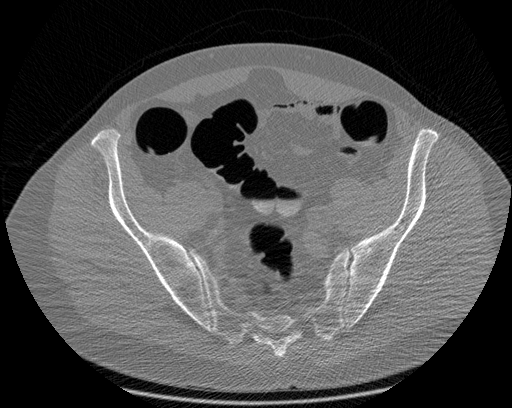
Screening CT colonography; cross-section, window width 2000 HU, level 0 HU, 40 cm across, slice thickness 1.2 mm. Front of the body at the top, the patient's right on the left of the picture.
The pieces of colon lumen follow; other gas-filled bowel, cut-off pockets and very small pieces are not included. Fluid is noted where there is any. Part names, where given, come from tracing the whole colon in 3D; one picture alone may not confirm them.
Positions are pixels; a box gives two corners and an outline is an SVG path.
Patient supine: fluid settles along the back wall.
Level: about 10 cm below the iliac crests. Colon lumen: 4 pieces.
| Part | Side | Place | Width | Content |
| --- | --- | --- | --- | --- |
| loop of colon | on the patient's right | x1=136 y1=108 x2=186 y2=154 | 3.3 cm | gas |
| loop of colon | near the midline | outline M238 100H245L253 108L256 123L251 132L235 123L244 136L231 143L233 147L243 146L236 158L246 154L253 162V171L264 170L277 189L286 188L295 193L299 206L291 215L256 210L241 191L244 179L227 181L217 173L223 164L208 167L193 152L191 139L197 126L204 119H211L219 108Z | 3.1 cm | about 15% fluid, near 200 HU, up to 16 mm deep, fluid at x1=247 y1=196 x2=299 y2=216 |
| loop of colon | near the midline | outline M261 225L263 227L268 226L279 229L283 233L278 242L286 241L289 243L291 248L287 255L289 256V262L291 264L286 266L289 268V270L286 271L288 273L287 275L285 273L282 274L279 268L273 267L272 265L270 266L262 261L266 256L265 251H257L253 247L255 244L253 241L252 242L253 239L251 238V234L254 231L252 230Z | 1.9 cm | gas |
| loop of colon | on the patient's left | x1=341 y1=101 x2=386 y2=141 | 2.5 cm | gas |